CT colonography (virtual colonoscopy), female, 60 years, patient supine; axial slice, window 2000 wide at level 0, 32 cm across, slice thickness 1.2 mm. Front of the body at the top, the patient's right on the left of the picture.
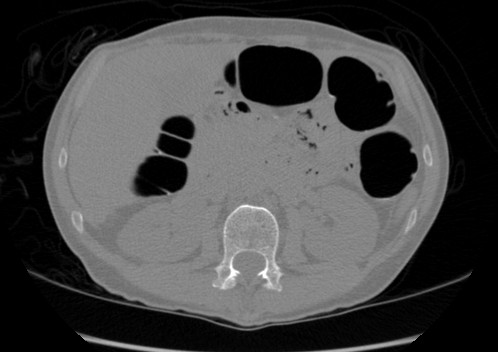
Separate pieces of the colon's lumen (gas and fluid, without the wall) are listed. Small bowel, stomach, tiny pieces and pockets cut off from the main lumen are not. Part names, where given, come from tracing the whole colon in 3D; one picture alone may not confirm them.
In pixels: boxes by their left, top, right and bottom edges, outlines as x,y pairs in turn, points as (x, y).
Level: about 9 cm above the iliac crests. Colon lumen: 7 pieces.
| Part | Side | Place | Width | Content |
| --- | --- | --- | --- | --- |
| hepatic flexure | on the patient's right | (l=136, t=156, r=186, b=195) | 1.9 cm | filled with gas |
| hepatic flexure | on the patient's right | (l=159, t=134, r=189, b=156) | 1.1 cm | no fluid |
| transverse colon running into the hepatic flexure | on the patient's right | (l=162, t=117, r=193, b=138) | 1.2 cm | no fluid |
| transverse colon | near the midline | (l=225, t=62, r=234, b=84) | 0.6 cm | gas only |
| transverse colon | near the midline | (l=239, t=46, r=321, b=105) | 3.7 cm | gas only |
| transverse colon near the left colic (splenic) flexure | on the patient's left | (l=328, t=57, r=394, b=130) | 3.2 cm | no fluid |
| descending colon running into the left colic (splenic) flexure | on the patient's left | (l=361, t=132, r=416, b=196) | 3.3 cm | no fluid |